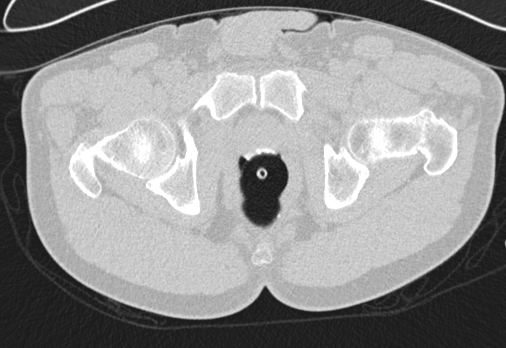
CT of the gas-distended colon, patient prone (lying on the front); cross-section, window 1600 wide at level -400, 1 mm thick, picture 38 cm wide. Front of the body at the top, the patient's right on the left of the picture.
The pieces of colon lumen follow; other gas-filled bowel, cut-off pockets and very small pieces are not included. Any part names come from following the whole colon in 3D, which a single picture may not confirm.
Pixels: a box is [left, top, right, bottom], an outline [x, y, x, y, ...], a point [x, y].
Level: about 16 cm below the iliac crests. The open lumen of the colon shows in one place.
1. Rectum, near the midline: [239, 155, 287, 224]; 3.2 cm wide; gas, with bright residue at its wall.